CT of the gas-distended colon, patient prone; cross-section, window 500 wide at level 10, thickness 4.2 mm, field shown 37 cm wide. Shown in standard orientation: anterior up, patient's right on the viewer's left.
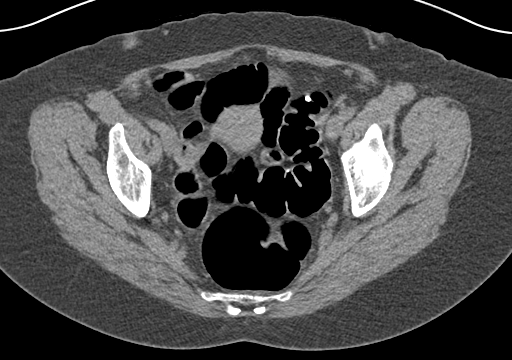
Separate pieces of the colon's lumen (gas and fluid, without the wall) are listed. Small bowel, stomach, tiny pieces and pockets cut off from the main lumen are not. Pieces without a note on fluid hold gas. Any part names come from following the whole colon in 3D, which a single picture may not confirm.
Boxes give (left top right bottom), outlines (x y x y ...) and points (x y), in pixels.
Height: about 11 cm below the iliac crests. Colon lumen: 3 pieces.
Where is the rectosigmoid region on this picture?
Rectum near the sigmoid colon, across the midline, (204 211 298 289), 4.1 cm wide; (285 226 309 257), 1.5 cm wide.
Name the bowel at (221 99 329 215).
Sigmoid colon, 2.1 cm wide, gas, with bright residue at its wall.